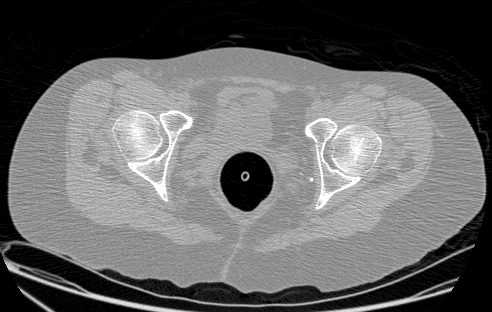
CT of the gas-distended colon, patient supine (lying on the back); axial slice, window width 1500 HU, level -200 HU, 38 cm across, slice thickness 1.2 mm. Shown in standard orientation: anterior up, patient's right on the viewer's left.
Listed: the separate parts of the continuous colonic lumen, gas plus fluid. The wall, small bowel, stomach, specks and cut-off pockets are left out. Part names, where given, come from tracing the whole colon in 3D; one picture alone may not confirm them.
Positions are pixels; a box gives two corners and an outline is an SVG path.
Level: about 13 cm below the iliac crests. The open lumen of the colon shows in one place.
1. Rectum, near the midline: x1=221 y1=152 x2=272 y2=210; 4.0 cm wide; no fluid.